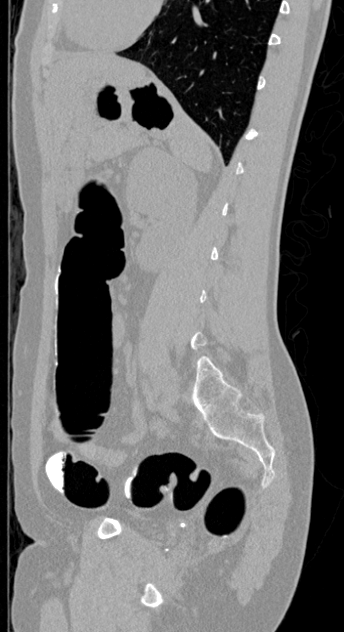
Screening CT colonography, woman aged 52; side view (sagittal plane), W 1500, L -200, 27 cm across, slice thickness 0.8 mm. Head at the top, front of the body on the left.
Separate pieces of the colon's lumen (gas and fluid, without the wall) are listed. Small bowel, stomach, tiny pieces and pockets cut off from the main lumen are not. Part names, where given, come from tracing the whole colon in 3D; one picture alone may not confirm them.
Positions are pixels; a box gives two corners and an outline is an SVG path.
Patient prone (face down): fluid settles along the front wall.
The plane lies 3 cm left of the midline. The open lumen of the colon shows in 4 places.
1. Sigmoid colon: outline M55 454L69 455L72 463L81 461L94 468L97 472L94 480L98 483L102 478L107 484L108 494L105 502L97 506H82L72 502L59 491L46 472V463Z; 2.9 cm wide; about 25% fluid, tagged (1010 HU), up to 16 mm deep, fluid at x1=46 y1=454 x2=66 y2=493.
2. Transverse colon: x1=55 y1=182 x2=124 y2=433; 4.3 cm wide; gas-filled; some tagged residue lies along the wall.
3. Sigmoid colon: outline M169 453L183 455L194 463L195 467L188 474L191 481L195 482L202 470L207 472V488L191 507L179 509L174 503L178 477L171 471L168 481L158 487V492L162 495L158 502L151 506L136 505L125 494L127 479L148 457Z; 2.5 cm wide; fluid fills about 5%, tagged (580 HU), fluid at x1=125 y1=470 x2=138 y2=498.
4. Rectum near the sigmoid colon: x1=205 y1=488 x2=243 y2=534; 2.7 cm wide; filled with gas.